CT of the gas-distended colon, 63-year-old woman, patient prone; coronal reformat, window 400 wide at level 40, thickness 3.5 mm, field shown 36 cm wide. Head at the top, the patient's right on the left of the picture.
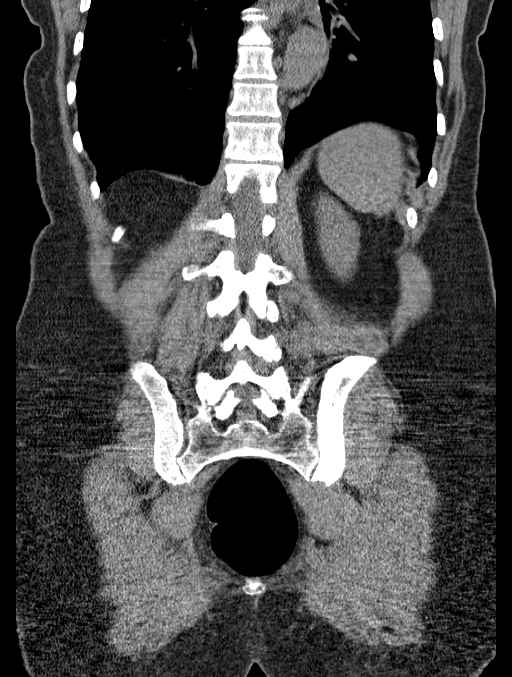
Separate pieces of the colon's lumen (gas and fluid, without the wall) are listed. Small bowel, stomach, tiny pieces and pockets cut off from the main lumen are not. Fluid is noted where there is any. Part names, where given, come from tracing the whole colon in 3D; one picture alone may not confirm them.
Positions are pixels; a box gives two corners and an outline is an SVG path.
The open lumen of the colon shows in one place.
| Part | Side | Place | Width |
| --- | --- | --- | --- |
| rectum near the sigmoid colon | near the midline | x1=209 y1=462 x2=295 y2=573 | 5.3 cm |